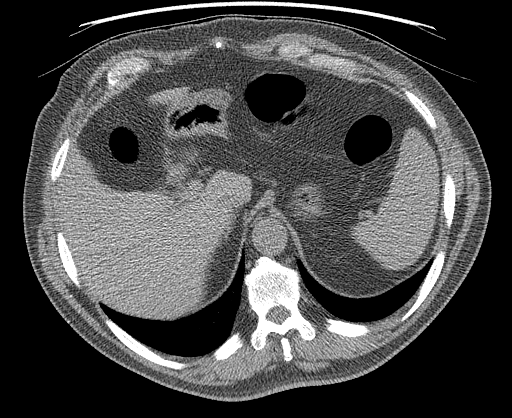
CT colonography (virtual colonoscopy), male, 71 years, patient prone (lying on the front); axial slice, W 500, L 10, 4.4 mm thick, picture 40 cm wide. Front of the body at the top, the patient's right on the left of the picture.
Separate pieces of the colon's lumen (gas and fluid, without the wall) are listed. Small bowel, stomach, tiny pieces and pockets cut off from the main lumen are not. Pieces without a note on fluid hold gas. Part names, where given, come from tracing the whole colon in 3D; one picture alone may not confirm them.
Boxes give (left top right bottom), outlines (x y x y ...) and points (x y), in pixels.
Level: about 18 cm above the iliac crests. 3 separate pieces of colon lumen.
1. Hepatic flexure, on the patient's right: (112 130 135 158); 1.5 cm wide.
2. Transverse colon, near the midline: (250 75 304 120); 3.0 cm wide.
3. Descending colon near the left colic (splenic) flexure, on the patient's left: (345 117 390 162); 3.0 cm wide.